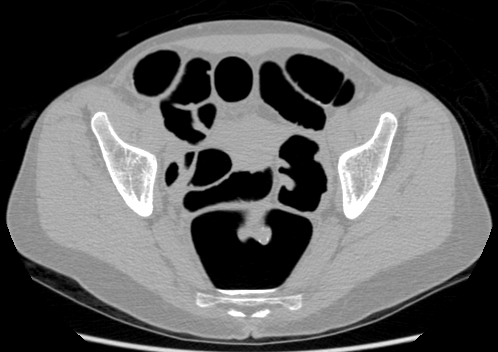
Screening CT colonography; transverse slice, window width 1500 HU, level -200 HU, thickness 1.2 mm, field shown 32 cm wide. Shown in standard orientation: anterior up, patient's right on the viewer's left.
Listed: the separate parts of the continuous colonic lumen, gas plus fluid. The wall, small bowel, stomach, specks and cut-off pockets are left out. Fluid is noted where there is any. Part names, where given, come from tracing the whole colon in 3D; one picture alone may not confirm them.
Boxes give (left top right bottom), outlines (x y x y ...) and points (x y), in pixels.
The fluid lies against the posterior wall of the bowel, so the patient is supine (face up).
Height: about 10 cm below the top of the iliac crests. 4 separate pieces of colon lumen.
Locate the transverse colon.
On the patient's left, outline (295 55 310 56 334 67 342 74 341 86 347 80 352 84 353 93 350 99 342 104 334 105 335 95 324 103 306 92 291 77 286 68 287 61), 2.3 cm wide.
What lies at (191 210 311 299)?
Sigmoid colon near the rectum, 3.4 cm wide, fluid fills about 5%, contrast-tagged, about 720 HU, fluid at (219 286 277 299).
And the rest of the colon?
Cecum, on the patient's right, (134 51 179 95), 2.4 cm wide.
Sigmoid colon, on the patient's left, (279 135 326 210), 2.0 cm wide.
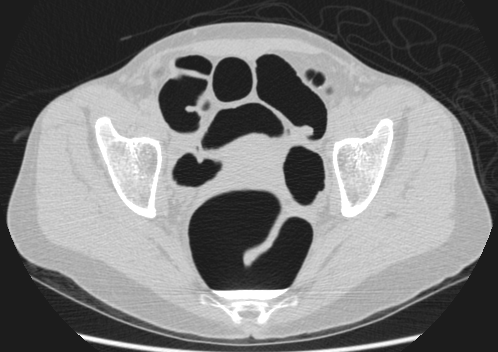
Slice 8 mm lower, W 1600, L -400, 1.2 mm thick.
3 separate pieces of colon lumen.
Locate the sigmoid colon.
On the patient's left, (284 147 323 204), 2.5 cm wide.
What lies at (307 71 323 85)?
Transverse colon, 0.7 cm wide.
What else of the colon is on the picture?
Rectum near the sigmoid colon, across the midline, (189 191 312 298), 4.0 cm wide, about 5% fluid, contrast-tagged, about 1650 HU, up to 7 mm deep, fluid at (213 288 286 298).
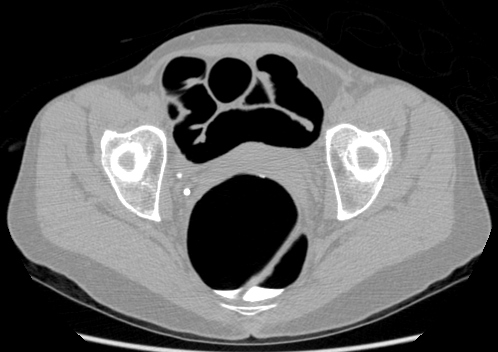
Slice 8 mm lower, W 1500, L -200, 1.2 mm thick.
Colon lumen: 2 pieces.
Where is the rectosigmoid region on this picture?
Rectum near the sigmoid colon, near the midline, (187 175 296 296), 5.9 cm wide, under 5% fluid, tagged bright, near 1070 HU, up to 6 mm deep, fluid at (213 288 240 296); near the midline, outline (302 235 306 239 306 250 296 278 280 293 261 301 257 300 257 289 272 275 283 256), 1.5 cm wide, fluid fills about 20%, tagged bright, near 1320 HU, up to 10 mm deep, fluid at (257 286 285 301).